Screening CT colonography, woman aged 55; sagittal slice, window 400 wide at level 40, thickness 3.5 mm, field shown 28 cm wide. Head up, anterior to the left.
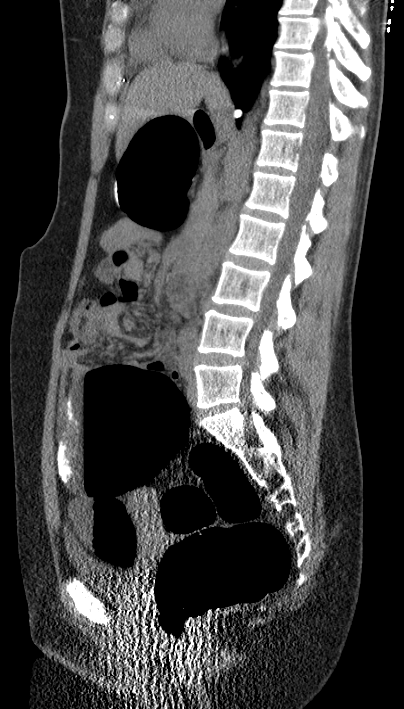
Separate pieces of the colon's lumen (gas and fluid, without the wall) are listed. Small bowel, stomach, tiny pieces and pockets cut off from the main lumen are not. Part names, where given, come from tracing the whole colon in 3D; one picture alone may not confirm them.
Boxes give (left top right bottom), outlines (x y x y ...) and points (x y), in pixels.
Patient prone (face down): fluid settles along the anterior wall.
The plane lies in the midline. Colon lumen: 6 pieces.
| Part | Place | Width | Content |
| --- | --- | --- | --- |
| loop of colon | (58 366 187 494) | 7.8 cm | 20% of it is fluid, up to 20 mm deep, fluid at (58 372 86 487) |
| loop of colon | (73 496 134 565) | 3.6 cm | fluid fills about 30%, not tagged, about 0 HU, up to 17 mm deep, fluid at (73 496 96 551) |
| loop of colon | (114 117 197 228) | 4.8 cm | under 5% fluid, tagged bright, near 200 HU, up to 4 mm deep, fluid at (114 182 119 203) |
| loop of colon | outline (249 525 271 527 282 538 288 555 283 582 255 600 242 599 216 607 208 604 199 614 200 604 197 615 189 611 193 608 191 604 182 602 182 625 177 624 177 633 173 633 171 625 167 631 161 623 164 612 155 611 153 605 158 603 156 582 160 574 157 575 168 551 201 531 230 531) | 5.3 cm | a little fluid, up to 6 mm deep, fluid at (153 604 160 611) |
| loop of colon | (163 487 214 532) | 3.0 cm | no fluid |
| loop of colon | outline (201 445 213 445 228 456 234 467 236 465 240 476 244 477 243 480 256 496 258 510 254 516 230 520 222 515 217 498 206 486 209 481 199 475 193 468 193 463 190 463 195 448) | 2.6 cm | no fluid |